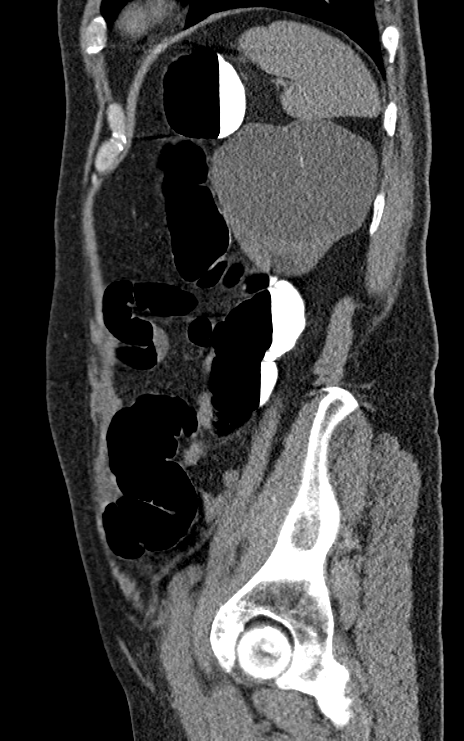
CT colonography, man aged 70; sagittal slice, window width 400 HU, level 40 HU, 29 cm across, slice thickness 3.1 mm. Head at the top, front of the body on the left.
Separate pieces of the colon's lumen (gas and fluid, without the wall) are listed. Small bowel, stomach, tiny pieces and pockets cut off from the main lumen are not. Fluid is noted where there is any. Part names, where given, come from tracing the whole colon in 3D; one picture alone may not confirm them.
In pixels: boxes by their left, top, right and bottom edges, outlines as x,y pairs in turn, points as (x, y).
The fluid lies against the back wall of the bowel, so the patient is supine (lying on the back).
The plane lies 8 cm left of the midline. The open lumen of the colon shows in 6 places.
1. Colonic loop: (l=104, t=397, r=195, b=556); 3.8 cm wide.
2. Colonic loop: (l=165, t=51, r=245, b=136); 4.9 cm wide; about 30% fluid, contrast-tagged, about 760 HU, up to 19 mm deep, fluid at (l=216, t=55, r=245, b=136).
3. Colonic loop: (l=168, t=186, r=227, b=279); 3.3 cm wide.
4. Colonic loop: (l=170, t=145, r=205, b=184); 1.9 cm wide.
5. Colonic loop: (l=200, t=263, r=222, b=284); 0.7 cm wide.
6. Colonic loop: outline (256,279,271,279,273,288,293,289,302,303,304,321,290,348,263,349,282,352,273,360,274,383,262,404,251,407,240,418,232,418,214,402,218,397,212,387,217,357,213,339,216,327,230,313,269,291,268,284,252,284); 3.9 cm wide; 35% of it is fluid, tagged (790 HU), up to 24 mm deep, fluid at (l=267, t=279, r=304, b=348) and (l=258, t=352, r=282, b=405).